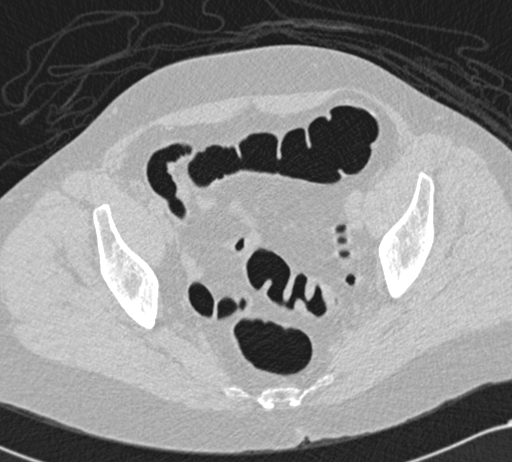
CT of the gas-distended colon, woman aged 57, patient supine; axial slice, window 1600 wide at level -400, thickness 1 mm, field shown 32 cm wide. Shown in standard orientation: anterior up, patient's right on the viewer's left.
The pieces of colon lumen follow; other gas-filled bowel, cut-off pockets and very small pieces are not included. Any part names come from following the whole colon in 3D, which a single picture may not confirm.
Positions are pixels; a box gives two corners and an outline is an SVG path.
The slice lies about 10 cm below the iliac crests. The open lumen of the colon shows in 5 places.
1. Sigmoid colon, on the patient's left: outline M341 106L365 111L377 127L376 136L368 145L367 160L356 172L348 173L339 167L338 179L319 182L278 171L239 168L204 185L196 183L189 173V164L197 154L212 146L233 148L241 159L240 144L253 134L265 133L276 139L277 160L282 158L285 136L296 129L303 130L305 145L310 149V124L320 117L330 121L331 110Z; 3.2 cm wide; gas only.
2. Rectosigmoid region, near the midline: x1=235 y1=320 x2=311 y2=373; 2.8 cm wide; gas only.
3. Sigmoid colon, near the midline: outline M259 250L271 252L278 256L288 268L289 274L281 293L282 301L280 303L268 295V291L273 283L270 277L266 278L258 288L250 281L247 269L248 261Z; 1.8 cm wide; no fluid.
4. Sigmoid colon, on the patient's left: x1=286 y1=274 x2=305 y2=307; 0.7 cm wide; no fluid.
5. Sigmoid colon, on the patient's left: x1=306 y1=287 x2=325 y2=315; 0.9 cm wide; no fluid.
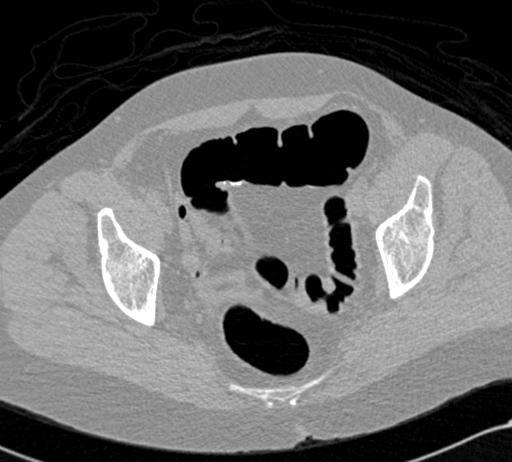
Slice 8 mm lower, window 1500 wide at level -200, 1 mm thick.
Colon lumen: 6 pieces.
1. Sigmoid colon, across the midline: outline M338 111L354 113L367 130L364 154L357 165L344 169L347 175L341 183L289 185L282 180L274 185L244 178L217 180L214 186L226 192V210L222 211L196 207L191 202L193 197L185 193L183 163L203 143L229 137L236 145L237 134L253 128H272L277 132L276 145L281 148L282 133L287 129L304 125L311 139L313 124Z; 3.4 cm wide; gas, with bright residue at its wall.
2. Rectosigmoid region, near the midline: outline M236 307L249 309L261 321L299 334L308 351L303 365L290 373L275 374L251 364L236 353L226 339L224 328L226 314Z; 2.9 cm wide; gas-filled, no fluid.
3. Sigmoid colon, near the midline: x1=257 y1=258 x2=287 y2=288; 1.4 cm wide; gas-filled, no fluid.
4. Sigmoid colon, on the patient's left: x1=306 y1=276 x2=324 y2=300; 1.0 cm wide; gas only.
5. Sigmoid colon, on the patient's left: outline M332 198L341 199L343 202L345 214L338 222L349 226L350 248L353 251V261L355 264L351 270L353 278L337 270L332 258L334 248L330 245V233L335 225L329 222L328 216L325 213V205Z; 1.3 cm wide; no fluid.
6. Sigmoid colon, on the patient's left: outline M334 279L351 287L352 290L349 294H345L342 300L338 301L337 309L331 311L328 309L327 296L332 295L337 287Z; 0.7 cm wide; gas only.
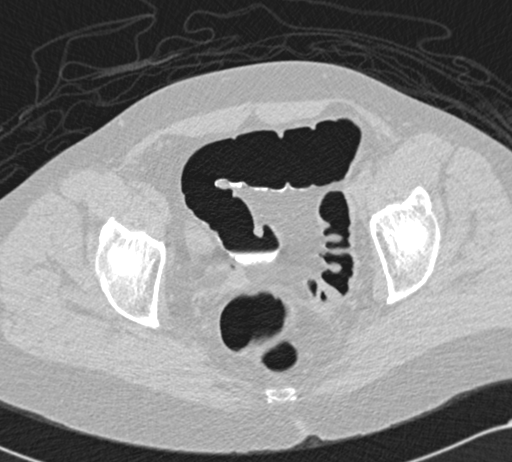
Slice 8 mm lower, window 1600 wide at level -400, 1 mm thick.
5 separate pieces of colon lumen.
1. Sigmoid colon, across the midline: outline M339 120H347L359 130V141L347 170L338 180L299 187L286 181L279 188L226 177L213 182L216 188L231 190V196L245 205L257 238L263 237L264 226L271 231L277 253L270 261H237L218 231L186 203L183 171L201 148L258 131H272L281 139L287 130H315L321 122Z; 3.5 cm wide; fluid fills about 5%, contrast-tagged, about 580 HU, up to 11 mm deep, fluid at x1=229 y1=248 x2=277 y2=264.
2. Rectum, near the midline: x1=221 y1=294 x2=284 y2=349; 2.5 cm wide; gas only.
3. Rectosigmoid region: x1=263 y1=343 x2=295 y2=369; 1.4 cm wide; filled with gas.
4. Sigmoid colon, on the patient's left: x1=320 y1=192 x2=349 y2=246; 1.6 cm wide; gas only.
5. Sigmoid colon, on the patient's left: outline M327 254L334 256L348 255L351 259V274L347 277V289L344 293H342L333 285L327 282L322 276L324 272L329 271L333 274H337L342 269V266L339 262L326 261L324 256H326Z; 0.9 cm wide; gas-filled, no fluid.